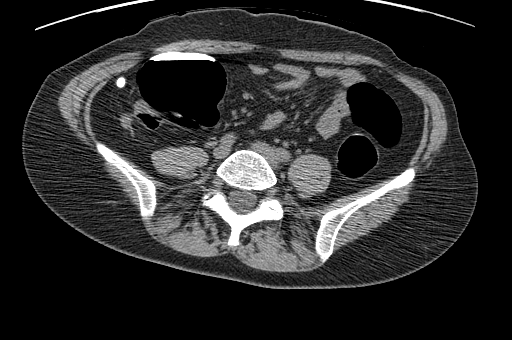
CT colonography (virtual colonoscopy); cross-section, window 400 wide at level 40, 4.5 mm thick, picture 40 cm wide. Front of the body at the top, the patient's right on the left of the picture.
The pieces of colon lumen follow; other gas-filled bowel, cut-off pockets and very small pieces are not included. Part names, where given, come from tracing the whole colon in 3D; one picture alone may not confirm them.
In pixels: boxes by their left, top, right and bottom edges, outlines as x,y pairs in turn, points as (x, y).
The fluid lies against the anterior wall of the bowel, so the patient is prone (face down).
The slice lies about 2 cm below the iliac crests. 3 separate pieces of colon lumen.
1. Cecum near the ascending colon, on the patient's right: (l=141, t=53, r=223, b=125); 4.7 cm wide; about 10% fluid, tagged (1140 HU), up to 8 mm deep, fluid at (l=150, t=53, r=215, b=62).
2. Junction of the sigmoid and descending colon, on the patient's left: (l=339, t=137, r=375, b=175); 2.6 cm wide; gas-filled, no fluid.
3. Transverse colon, on the patient's left: outline (358,84,371,86,375,92,382,92,393,103,400,124,398,136,393,143,384,144,358,121,349,102,349,92); 2.9 cm wide; gas-filled, no fluid.